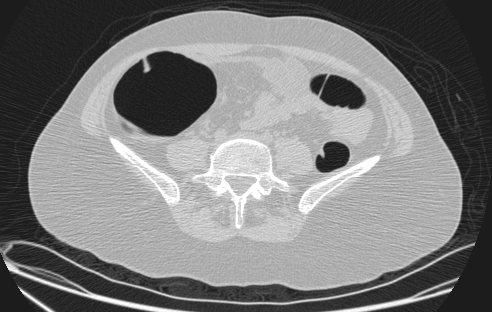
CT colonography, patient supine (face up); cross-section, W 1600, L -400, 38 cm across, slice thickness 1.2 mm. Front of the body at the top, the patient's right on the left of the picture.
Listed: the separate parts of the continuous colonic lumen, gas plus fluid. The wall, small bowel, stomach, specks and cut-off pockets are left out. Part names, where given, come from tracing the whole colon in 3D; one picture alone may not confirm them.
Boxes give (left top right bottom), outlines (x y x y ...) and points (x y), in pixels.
Level: about 1 cm below the iliac crests. 4 separate pieces of colon lumen.
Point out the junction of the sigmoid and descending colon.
On the patient's left, (316 142 348 171), 1.8 cm wide, no fluid.
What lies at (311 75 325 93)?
Transverse colon, 0.8 cm wide, gas-filled, no fluid.
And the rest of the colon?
Cecum near the ascending colon, on the patient's right, (114 52 215 135), 5.3 cm wide, no fluid.
Transverse colon, on the patient's left, (320 75 364 107), 2.1 cm wide, gas-filled, no fluid.
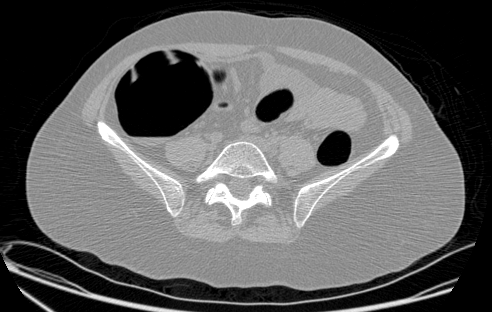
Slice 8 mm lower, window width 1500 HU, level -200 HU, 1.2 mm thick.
Colon lumen: 3 pieces.
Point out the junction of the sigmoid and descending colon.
On the patient's left, (317 131 350 165), 2.2 cm wide, no fluid.
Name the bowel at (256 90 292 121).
Sigmoid colon, 1.7 cm wide, filled with gas.
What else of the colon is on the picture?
Cecum near the ascending colon, on the patient's right, (115 51 212 144), 5.3 cm wide, under 5% fluid, not tagged, about 10 HU, up to 7 mm deep, fluid at (135 136 162 144).
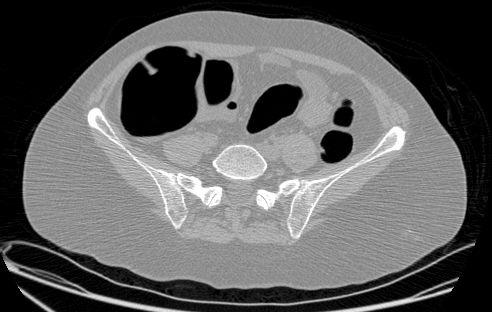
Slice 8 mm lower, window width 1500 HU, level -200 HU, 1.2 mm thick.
The open lumen of the colon shows in 5 places.
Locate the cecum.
Cecum near the ascending colon, on the patient's right, (121 47 201 135), 4.6 cm wide, gas-filled, no fluid; near the midline, (204 60 232 103), 2.2 cm wide, gas-filled, no fluid.
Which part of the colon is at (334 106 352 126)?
Junction of the sigmoid and descending colon, 1.3 cm wide, gas-filled, no fluid.
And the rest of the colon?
Sigmoid colon, near the midline, outline (284 84 300 89 301 95 293 111 260 130 250 132 247 126 259 98 270 88), 2.5 cm wide, no fluid.
Junction of the sigmoid and descending colon, on the patient's left, (321 131 352 162), 2.1 cm wide, filled with gas.